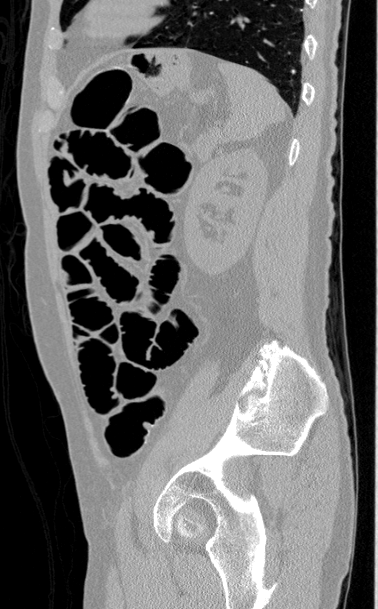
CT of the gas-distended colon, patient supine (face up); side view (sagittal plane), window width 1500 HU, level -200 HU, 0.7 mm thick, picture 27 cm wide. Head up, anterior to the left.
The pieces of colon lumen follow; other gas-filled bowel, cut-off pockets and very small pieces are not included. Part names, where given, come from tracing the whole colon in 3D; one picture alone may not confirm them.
Pixels: a box is [left, top, right, bottom], an outline [x, y, x, y, ...], a point [x, y].
The plane lies 7 cm left of the midline. 2 separate pieces of colon lumen.
| Part | Place | Width | Content |
| --- | --- | --- | --- |
| transverse colon | [71, 70, 131, 128] | 2.9 cm | no fluid |
| sigmoid colon near the descending colon | outline [154, 397, 162, 402, 161, 415, 152, 423, 148, 420, 142, 421, 141, 425, 146, 433, 137, 449, 128, 455, 116, 455, 105, 436, 110, 418, 121, 413, 129, 404, 142, 403] | 2.5 cm | gas only |